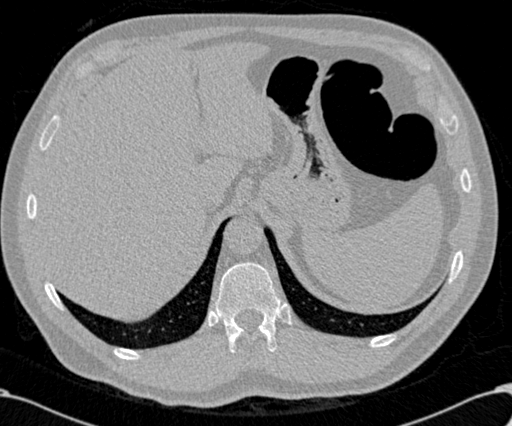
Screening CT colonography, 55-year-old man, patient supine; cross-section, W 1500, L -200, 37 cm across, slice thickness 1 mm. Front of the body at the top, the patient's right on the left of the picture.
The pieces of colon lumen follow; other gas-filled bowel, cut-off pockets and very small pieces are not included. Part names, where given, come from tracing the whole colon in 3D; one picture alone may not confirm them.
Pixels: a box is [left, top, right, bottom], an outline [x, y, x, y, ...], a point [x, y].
The slice lies about 15 cm above the top of the iliac crests. One piece of colon lumen.
1. Left colic (splenic) flexure running into the transverse colon, on the patient's left: outline [345, 60, 379, 71, 380, 85, 368, 92, 379, 93, 386, 102, 391, 115, 388, 132, 394, 131, 394, 123, 402, 115, 416, 114, 430, 123, 435, 156, 419, 176, 404, 180, 365, 171, 337, 146, 323, 115, 321, 89, 334, 75, 327, 74, 330, 68]; 4.3 cm wide; gas-filled, no fluid.